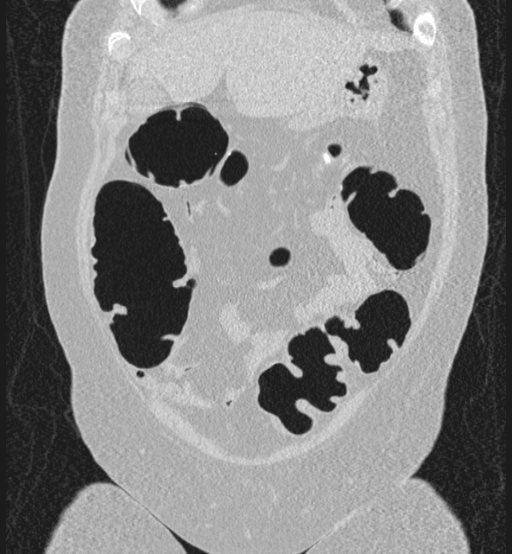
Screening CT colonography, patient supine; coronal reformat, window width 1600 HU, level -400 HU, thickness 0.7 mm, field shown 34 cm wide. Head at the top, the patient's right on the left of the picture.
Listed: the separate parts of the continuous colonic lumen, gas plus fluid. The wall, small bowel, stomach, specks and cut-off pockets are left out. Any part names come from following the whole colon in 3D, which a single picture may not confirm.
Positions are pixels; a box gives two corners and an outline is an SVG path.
The open lumen of the colon shows in 7 places.
1. Cecum near the ascending colon, on the patient's right: x1=92 y1=180 x2=193 y2=367; 5.5 cm wide; gas-filled, no fluid.
2. Right colic (hepatic) flexure, on the patient's right: x1=129 y1=107 x2=227 y2=186; 4.0 cm wide; gas only.
3. Transverse colon near the right colic (hepatic) flexure, near the midline: x1=221 y1=152 x2=247 y2=184; 1.5 cm wide; gas only.
4. Sigmoid colon, on the patient's left: outline M311 329L324 333L331 345L333 353L325 354L322 360L340 368L334 379L344 384L345 393L328 397L334 405L328 411L305 398L296 399L294 407L307 416L310 425L306 431L294 433L277 414L260 405L259 378L275 364L283 365L293 377L301 378L303 370L292 362L294 357L289 353V344Z; 2.5 cm wide; filled with gas.
5. Transverse colon, near the midline: x1=270 y1=249 x2=288 y2=265; 1.0 cm wide; no fluid.
6. Sigmoid colon, on the patient's left: outline M384 291L400 295L407 307L409 326L400 345L392 337L386 339L391 353L375 370L365 371L356 358L352 360L349 356V345L345 340L330 334L325 324L337 318L342 321L344 329L351 327L358 330L361 323L356 318V311L371 295Z; 3.0 cm wide; gas-filled, no fluid.
7. Transverse colon, on the patient's left: outline M359 167L368 168L370 174L385 172L392 177L396 185L387 192L389 198L405 190L420 200L423 209L419 213L429 219L427 242L410 267L392 265L387 255L352 221L348 206L357 191L353 190L344 199L343 182Z; 3.7 cm wide; filled with gas.